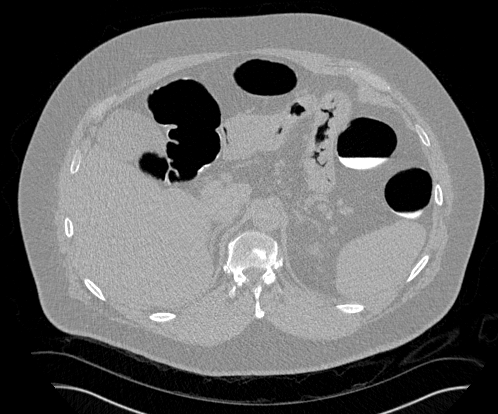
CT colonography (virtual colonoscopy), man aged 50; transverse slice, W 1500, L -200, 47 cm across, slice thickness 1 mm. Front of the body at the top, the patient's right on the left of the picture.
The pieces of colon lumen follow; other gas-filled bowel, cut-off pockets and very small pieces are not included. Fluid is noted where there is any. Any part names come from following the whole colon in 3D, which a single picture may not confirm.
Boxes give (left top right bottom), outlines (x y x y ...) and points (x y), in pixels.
Position: supine (face up), as the fluid layers on the back side.
Level: about 15 cm above the iliac crests. Colon lumen: 5 pieces.
Loop of colon, on the patient's right, at (140 153 167 179): 1.7 cm wide. Loop of colon, on the patient's right, at outline (178 80 199 83 217 104 220 115 214 131 219 149 192 178 171 181 170 171 178 179 180 174 171 165 174 160 168 156 167 144 179 144 169 136 170 130 178 125 158 122 148 100 155 90): 4.4 cm wide, gas-filled; some tagged residue lies along the wall. Loop of colon, near the midline, at (234 59 296 94): 3.2 cm wide. Loop of colon, on the patient's left, at (337 118 396 168): 4.5 cm wide, 20% of it is fluid, tagged bright, near 750 HU, up to 12 mm deep, fluid at (340 156 386 168). Loop of colon, on the patient's left, at (385 168 431 217): 3.9 cm wide, about 10% fluid, tagged bright, near 520 HU, up to 9 mm deep, fluid at (396 208 423 217).